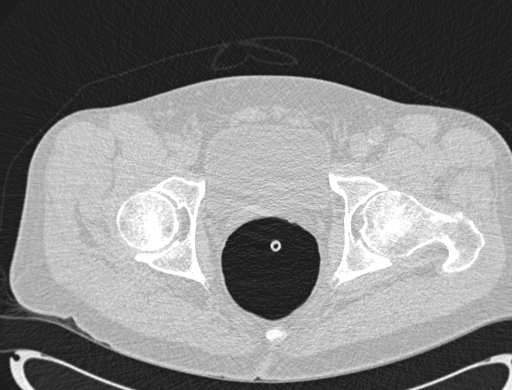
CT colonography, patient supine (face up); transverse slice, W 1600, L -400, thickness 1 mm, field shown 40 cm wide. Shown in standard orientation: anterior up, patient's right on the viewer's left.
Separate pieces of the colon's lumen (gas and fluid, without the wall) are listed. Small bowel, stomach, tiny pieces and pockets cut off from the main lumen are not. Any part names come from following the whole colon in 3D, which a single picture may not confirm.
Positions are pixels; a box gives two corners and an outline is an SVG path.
The slice lies about 17 cm below the top of the iliac crests. The open lumen of the colon shows in one place.
| Part | Side | Place | Width | Content |
| --- | --- | --- | --- | --- |
| rectum | near the midline | x1=222 y1=217 x2=319 y2=319 | 7.3 cm | gas-filled, no fluid |
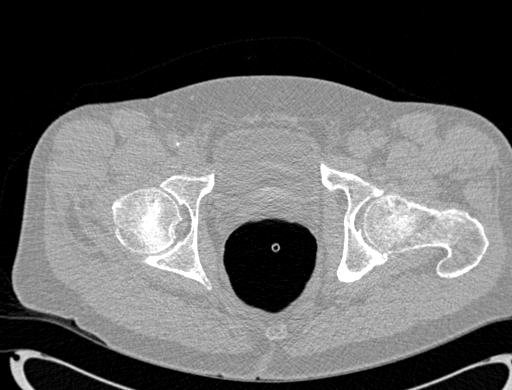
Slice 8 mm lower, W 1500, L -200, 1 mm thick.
The open lumen of the colon shows in one place.
| Part | Side | Place | Width | Content |
| --- | --- | --- | --- | --- |
| rectum | near the midline | x1=224 y1=220 x2=316 y2=311 | 6.5 cm | gas-filled, no fluid |
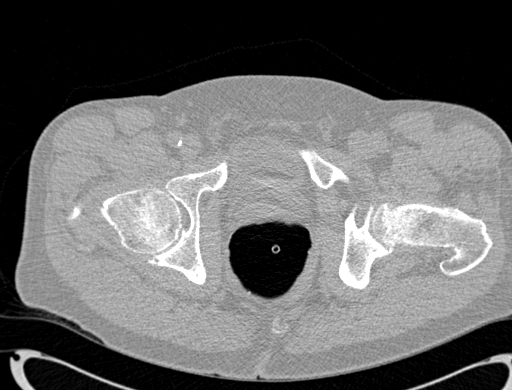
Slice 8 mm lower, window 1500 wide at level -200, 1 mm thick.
The open lumen of the colon shows in one place.
| Part | Side | Place | Width | Content |
| --- | --- | --- | --- | --- |
| rectum | near the midline | x1=229 y1=223 x2=310 y2=297 | 5.3 cm | filled with gas |